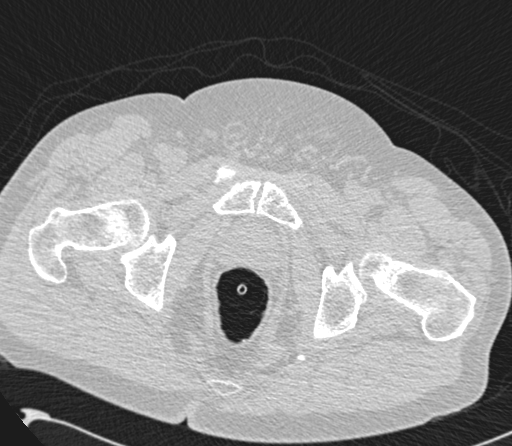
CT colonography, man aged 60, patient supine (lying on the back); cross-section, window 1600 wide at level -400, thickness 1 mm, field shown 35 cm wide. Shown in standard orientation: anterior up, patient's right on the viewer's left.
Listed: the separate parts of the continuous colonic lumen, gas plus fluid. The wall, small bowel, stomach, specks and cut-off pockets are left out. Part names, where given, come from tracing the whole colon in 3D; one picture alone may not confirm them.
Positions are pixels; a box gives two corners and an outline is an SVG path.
Level: about 17 cm below the iliac crests. The open lumen of the colon shows in one place.
1. Rectum, near the midline: x1=217 y1=269 x2=267 y2=341; 3.2 cm wide; no fluid.